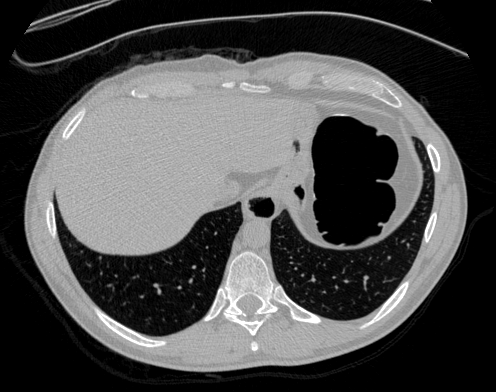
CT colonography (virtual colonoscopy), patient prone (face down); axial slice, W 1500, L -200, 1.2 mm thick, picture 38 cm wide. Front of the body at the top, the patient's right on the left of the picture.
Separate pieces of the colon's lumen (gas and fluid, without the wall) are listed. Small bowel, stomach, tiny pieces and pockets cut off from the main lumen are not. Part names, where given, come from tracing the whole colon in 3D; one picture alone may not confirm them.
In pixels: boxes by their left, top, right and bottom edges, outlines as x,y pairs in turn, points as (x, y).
Height: about 21 cm above the iliac crests. Colon lumen: one piece.
1. Left colic (splenic) flexure, on the patient's left: (l=312, t=117, r=397, b=244); 5.4 cm wide; no fluid.